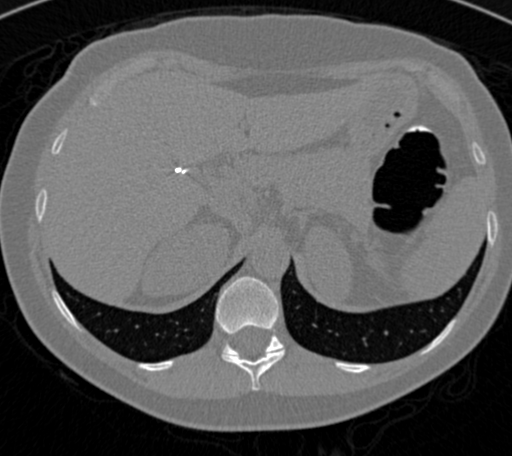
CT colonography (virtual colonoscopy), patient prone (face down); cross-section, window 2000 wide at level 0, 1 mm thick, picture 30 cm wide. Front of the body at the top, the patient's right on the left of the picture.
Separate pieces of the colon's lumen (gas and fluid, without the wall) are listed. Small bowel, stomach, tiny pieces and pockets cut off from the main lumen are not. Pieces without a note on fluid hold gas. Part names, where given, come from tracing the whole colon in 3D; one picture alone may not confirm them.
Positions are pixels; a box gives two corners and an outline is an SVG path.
The slice lies about 14 cm above the iliac crests. One piece of colon lumen.
Left colic (splenic) flexure, on the patient's left, at x1=373 y1=126 x2=444 y2=231: 3.3 cm wide, under 5% fluid, tagged (650 HU), up to 4 mm deep, fluid at x1=408 y1=126 x2=430 y2=132.